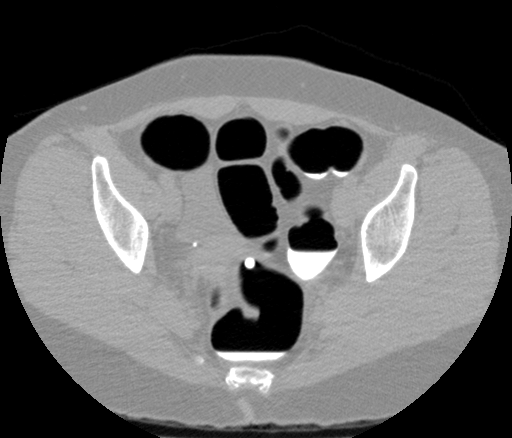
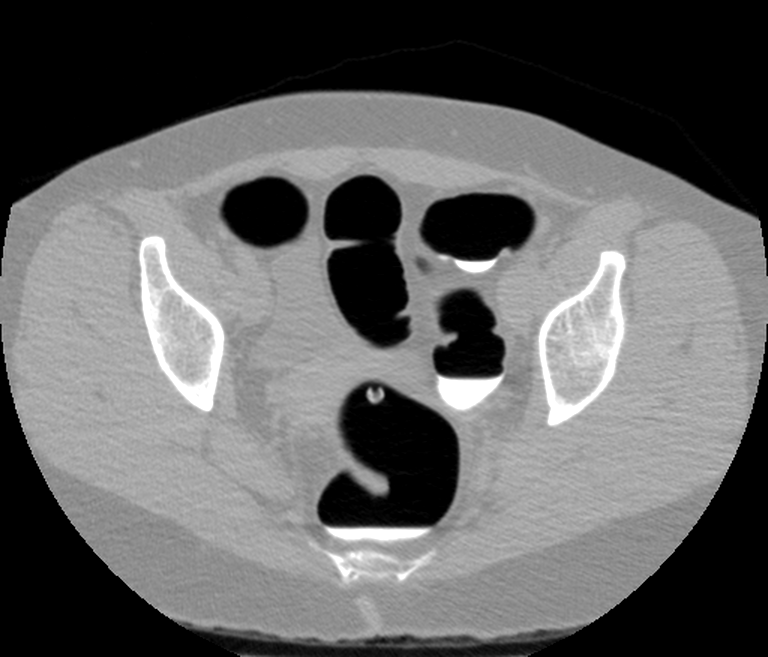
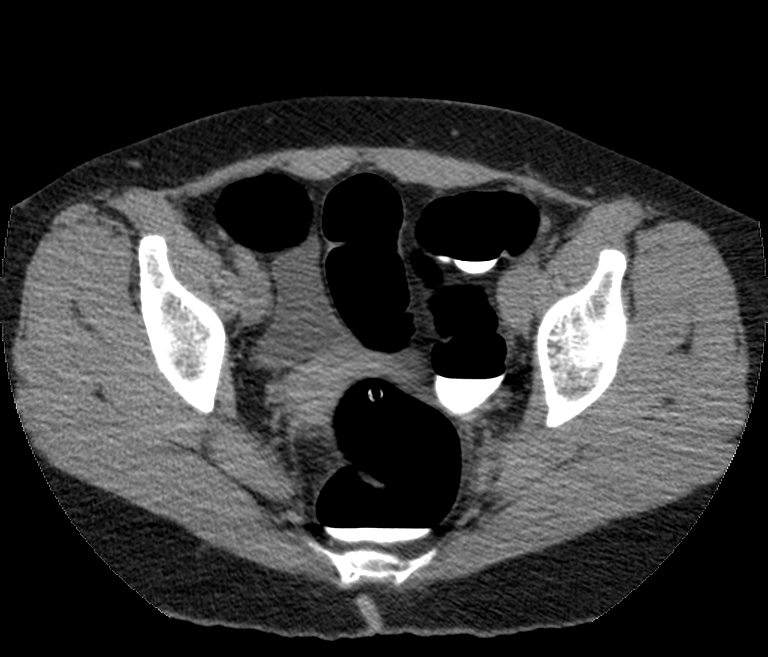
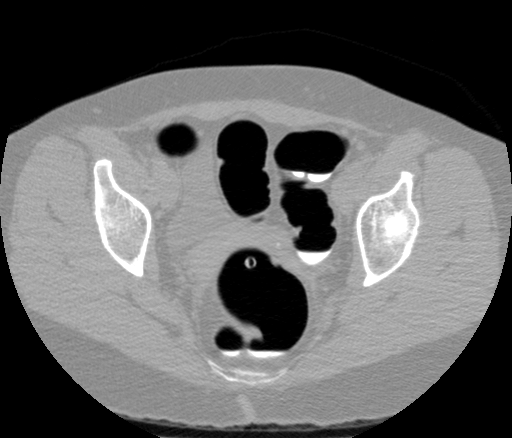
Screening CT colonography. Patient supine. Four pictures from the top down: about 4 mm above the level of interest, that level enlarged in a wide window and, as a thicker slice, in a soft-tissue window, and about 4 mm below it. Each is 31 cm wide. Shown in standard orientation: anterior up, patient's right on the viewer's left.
Level: about 11 cm below the top of the iliac crests.
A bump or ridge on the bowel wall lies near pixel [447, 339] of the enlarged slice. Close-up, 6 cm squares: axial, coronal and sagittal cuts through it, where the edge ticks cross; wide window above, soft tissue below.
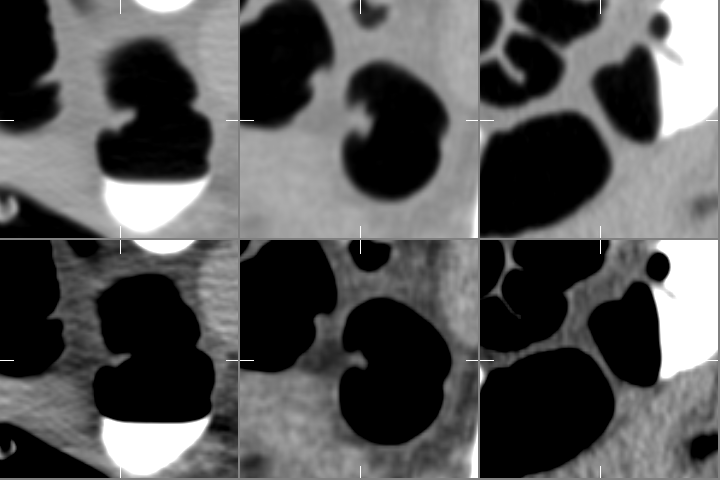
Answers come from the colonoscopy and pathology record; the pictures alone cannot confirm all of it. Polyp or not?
No polyp was recorded on CT or at colonoscopy, so this is likely a fold or residue.